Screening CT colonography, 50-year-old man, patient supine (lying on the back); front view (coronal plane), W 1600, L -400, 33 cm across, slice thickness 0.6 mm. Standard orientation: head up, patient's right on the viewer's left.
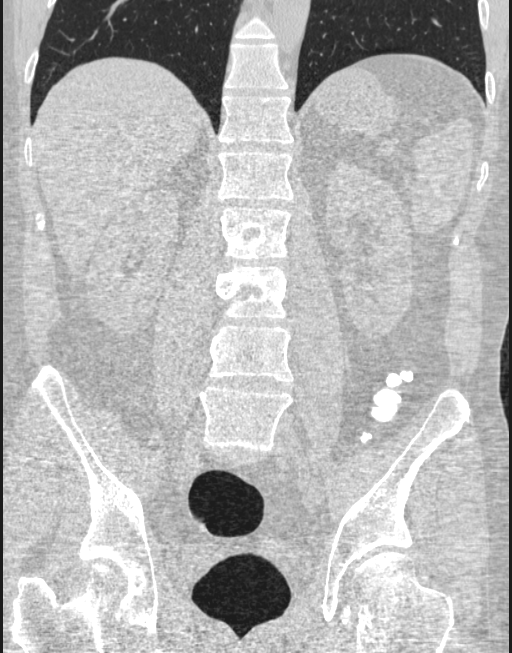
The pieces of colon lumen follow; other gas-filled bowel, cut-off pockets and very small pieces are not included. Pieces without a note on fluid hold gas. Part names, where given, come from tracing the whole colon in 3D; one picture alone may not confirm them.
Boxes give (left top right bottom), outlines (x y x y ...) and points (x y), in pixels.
The open lumen of the colon shows in 3 places.
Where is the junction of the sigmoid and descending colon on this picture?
On the patient's left, outline (395 375 408 376 398 388 400 397 399 402 389 419 378 420 373 415 375 396 387 385 388 380 391 377 390 376), 1.5 cm wide, fluid-filled, almost no gas, tagged (1360 HU).
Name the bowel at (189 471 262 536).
Upper rectum or lowest sigmoid colon, 3.7 cm wide.
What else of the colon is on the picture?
Rectum, near the midline, (192 554 289 636), 4.5 cm wide.